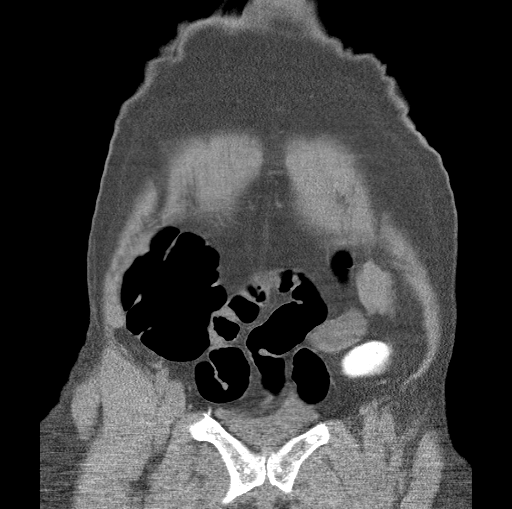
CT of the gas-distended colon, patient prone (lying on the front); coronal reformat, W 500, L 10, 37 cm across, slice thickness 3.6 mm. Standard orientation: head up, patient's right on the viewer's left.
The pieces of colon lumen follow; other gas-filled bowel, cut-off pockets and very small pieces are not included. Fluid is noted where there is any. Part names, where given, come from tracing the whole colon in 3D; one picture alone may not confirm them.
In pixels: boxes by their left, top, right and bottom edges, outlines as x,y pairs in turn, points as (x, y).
Colon lumen: 2 pieces.
1. Cecum, on the patient's right: (l=124, t=230, r=223, b=360); 4.8 cm wide.
2. Sigmoid colon, on the patient's left: (l=343, t=342, r=390, b=374); 2.2 cm wide; filled with fluid, tagged bright, near 380 HU.